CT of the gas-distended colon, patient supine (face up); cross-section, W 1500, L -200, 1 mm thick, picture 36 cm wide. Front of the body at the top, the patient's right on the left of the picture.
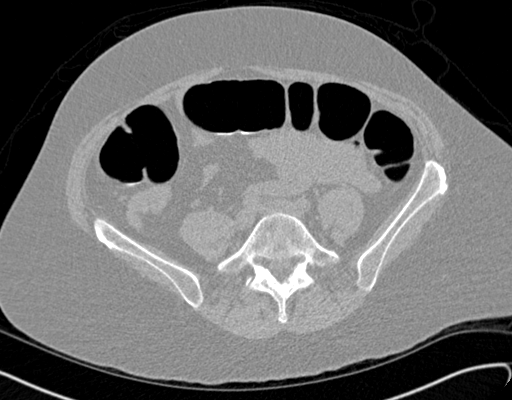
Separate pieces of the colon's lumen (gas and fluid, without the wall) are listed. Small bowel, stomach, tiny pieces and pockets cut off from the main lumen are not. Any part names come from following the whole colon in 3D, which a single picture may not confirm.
Pixels: a box is [left, top, right, bottom], an outline [x, y, x, y, ...], a point [x, y].
Level: about 2 cm below the top of the iliac crests. The open lumen of the colon shows in 6 places.
| Part | Side | Place | Width | Content |
| --- | --- | --- | --- | --- |
| loop of colon | on the patient's right | [100, 105, 178, 181] | 3.3 cm | gas only |
| loop of colon | on the patient's right | [184, 80, 284, 135] | 3.9 cm | a little fluid, tagged (240 HU), up to 5 mm deep, fluid at [229, 129, 248, 135] |
| loop of colon | near the midline | [289, 82, 312, 129] | 1.7 cm | filled with gas |
| loop of colon | on the patient's left | [318, 83, 369, 139] | 3.3 cm | gas-filled, no fluid |
| loop of colon | on the patient's left | [364, 111, 412, 164] | 2.6 cm | gas-filled, no fluid |
| loop of colon | on the patient's left | [385, 164, 408, 180] | 0.9 cm | no fluid |